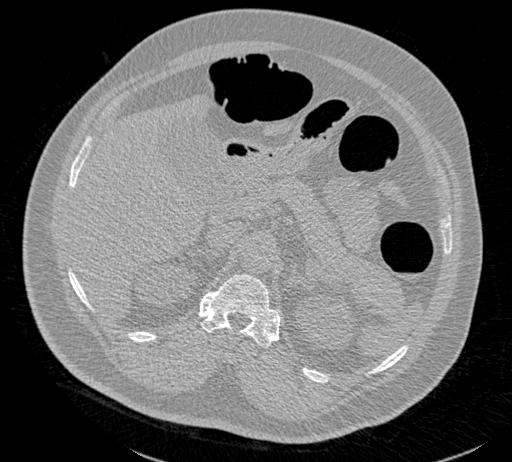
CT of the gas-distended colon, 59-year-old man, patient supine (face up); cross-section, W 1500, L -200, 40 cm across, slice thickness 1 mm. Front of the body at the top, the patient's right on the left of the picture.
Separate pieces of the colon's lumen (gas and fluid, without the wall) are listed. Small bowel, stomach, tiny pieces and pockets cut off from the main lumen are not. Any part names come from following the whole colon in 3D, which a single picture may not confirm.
In pixels: boxes by their left, top, right and bottom edges, outlines as x,y pairs in turn, points as (x, y).
The slice lies about 14 cm above the iliac crests. The open lumen of the colon shows in 3 places.
1. Transverse colon, near the midline: (l=209, t=54, r=311, b=122); 4.2 cm wide; no fluid.
2. Transverse colon, on the patient's left: (l=339, t=116, r=397, b=171); 3.9 cm wide; gas-filled, no fluid.
3. Descending colon near the left colic (splenic) flexure, on the patient's left: (l=381, t=222, r=432, b=271); 3.8 cm wide; gas-filled, no fluid.